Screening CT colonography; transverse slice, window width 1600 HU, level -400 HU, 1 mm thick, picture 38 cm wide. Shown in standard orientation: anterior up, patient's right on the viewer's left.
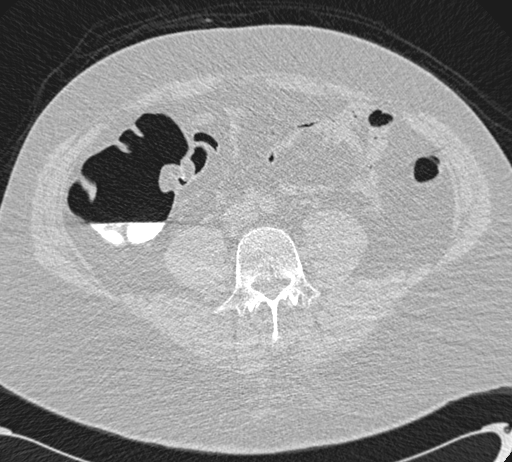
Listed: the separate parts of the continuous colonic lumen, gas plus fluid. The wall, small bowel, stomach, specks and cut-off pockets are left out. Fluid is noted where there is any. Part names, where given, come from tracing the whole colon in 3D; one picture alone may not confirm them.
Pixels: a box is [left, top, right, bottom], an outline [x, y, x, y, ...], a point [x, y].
Position: supine (face up), as the fluid layers on the back side.
Height: about 1 cm above the top of the iliac crests. 2 separate pieces of colon lumen.
| Part | Side | Place | Width | Content |
| --- | --- | --- | --- | --- |
| cecum-ascending junction | on the patient's right | outline [144, 114, 168, 117, 187, 147, 179, 164, 168, 162, 159, 169, 158, 188, 164, 194, 171, 191, 173, 197, 158, 232, 141, 242, 127, 240, 115, 244, 70, 208, 69, 191, 76, 183, 88, 201, 94, 201, 97, 185, 83, 174, 84, 164, 111, 146, 129, 154, 129, 144, 120, 137, 129, 130, 143, 138, 136, 122] | 5.1 cm | fluid fills about 15%, contrast-tagged, about 900 HU, up to 19 mm deep, fluid at [89, 220, 163, 244] |
| descending colon | on the patient's left | [415, 158, 437, 181] | 1.5 cm | gas |
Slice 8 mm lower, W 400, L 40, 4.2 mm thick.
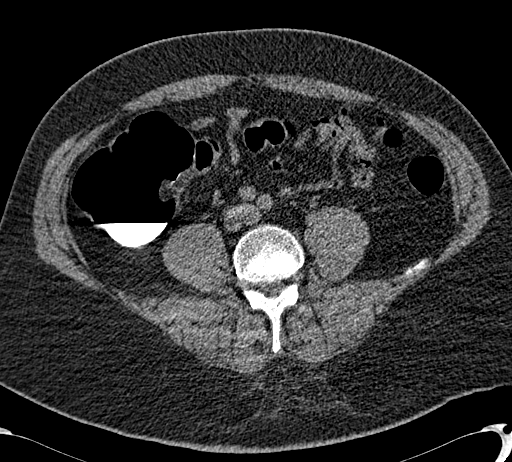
4 separate pieces of colon lumen.
| Part | Side | Place | Width | Content |
| --- | --- | --- | --- | --- |
| cecum-ascending junction | on the patient's right | outline [149, 113, 164, 115, 189, 136, 191, 156, 174, 178, 163, 175, 157, 184, 157, 200, 162, 204, 173, 202, 163, 227, 146, 242, 126, 245, 95, 219, 88, 206, 80, 204, 73, 188, 78, 172, 88, 160, 103, 150, 113, 157, 118, 139, 128, 136, 132, 123] | 5.2 cm | about 10% fluid, tagged (1090 HU), up to 19 mm deep, fluid at [100, 220, 164, 245] |
| sigmoid colon | near the midline | outline [267, 123, 274, 123, 279, 125, 283, 133, 282, 139, 273, 142, 266, 134, 263, 134, 261, 137, 261, 145, 255, 149, 251, 148, 246, 140, 246, 131, 252, 129, 259, 129, 264, 124] | 1.1 cm | gas |
| sigmoid-descending junction | on the patient's left | [386, 131, 399, 143] | 0.8 cm | gas |
| descending colon near the sigmoid colon | on the patient's left | [409, 157, 442, 192] | 2.3 cm | gas |
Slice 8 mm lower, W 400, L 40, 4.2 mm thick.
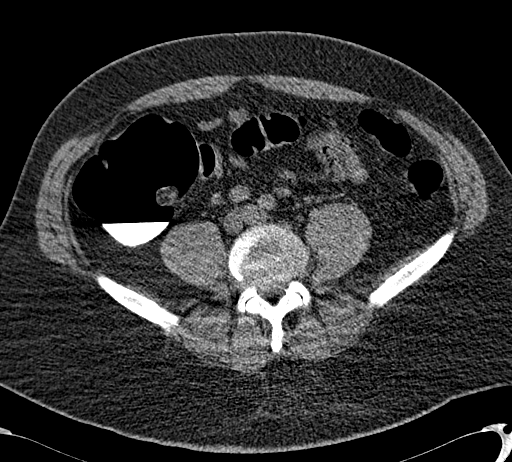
The open lumen of the colon shows in 5 places.
| Part | Side | Place | Width | Content |
| --- | --- | --- | --- | --- |
| cecum-ascending junction | on the patient's right | outline [150, 116, 165, 125, 178, 124, 188, 132, 196, 150, 196, 170, 185, 189, 174, 182, 154, 190, 155, 204, 171, 209, 171, 214, 158, 233, 145, 241, 128, 244, 118, 240, 103, 220, 78, 204, 74, 186, 93, 158, 106, 175, 111, 160, 101, 151, 104, 146, 119, 140, 139, 120] | 4.9 cm | about 10% fluid, tagged bright, near 1020 HU, up to 19 mm deep, fluid at [104, 220, 166, 244] |
| sigmoid colon | near the midline | outline [253, 120, 255, 121, 257, 130, 262, 140, 262, 146, 259, 147, 253, 142, 248, 142, 247, 146, 250, 153, 244, 154, 238, 151, 233, 143, 234, 133, 238, 130, 244, 130, 244, 127] | 1.2 cm | gas |
| sigmoid colon | near the midline | [261, 115, 297, 141] | 1.6 cm | gas |
| sigmoid colon near the descending colon | on the patient's left | outline [363, 113, 376, 114, 386, 121, 389, 121, 396, 126, 398, 125, 407, 137, 408, 149, 403, 153, 396, 153, 386, 148, 375, 131, 367, 130, 364, 127, 361, 121] | 1.8 cm | gas |
| descending colon near the sigmoid colon | on the patient's left | [409, 162, 441, 189] | 1.8 cm | gas |